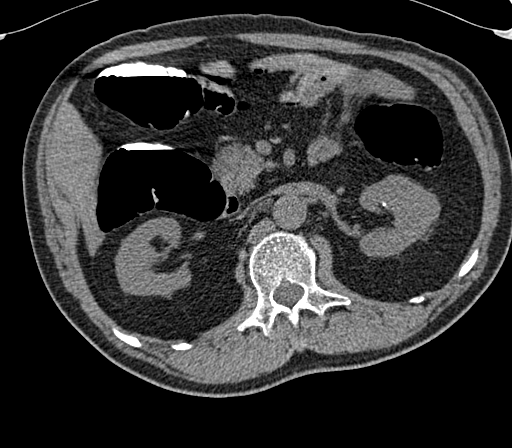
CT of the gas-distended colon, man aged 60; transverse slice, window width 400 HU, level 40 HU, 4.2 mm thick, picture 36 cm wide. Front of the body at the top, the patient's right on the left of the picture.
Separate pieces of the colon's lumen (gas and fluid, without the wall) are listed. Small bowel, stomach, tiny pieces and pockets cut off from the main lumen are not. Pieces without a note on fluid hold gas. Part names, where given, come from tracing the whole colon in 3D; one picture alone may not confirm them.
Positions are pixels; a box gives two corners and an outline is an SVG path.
Position: prone (lying on the front), as the fluid layers on the front side.
The slice lies about 11 cm above the top of the iliac crests. 3 separate pieces of colon lumen.
1. Colon, on the patient's right: x1=96 y1=63 x2=200 y2=127; 4.0 cm wide; 20% of it is fluid, tagged (860 HU), up to 12 mm deep, fluid at x1=100 y1=63 x2=185 y2=79.
2. Colon, on the patient's right: x1=99 y1=144 x2=224 y2=229; 3.7 cm wide; fluid fills about 5%, tagged (920 HU), up to 6 mm deep, fluid at x1=124 y1=144 x2=171 y2=151.
3. Colon, on the patient's left: x1=357 y1=105 x2=438 y2=164; 3.8 cm wide.